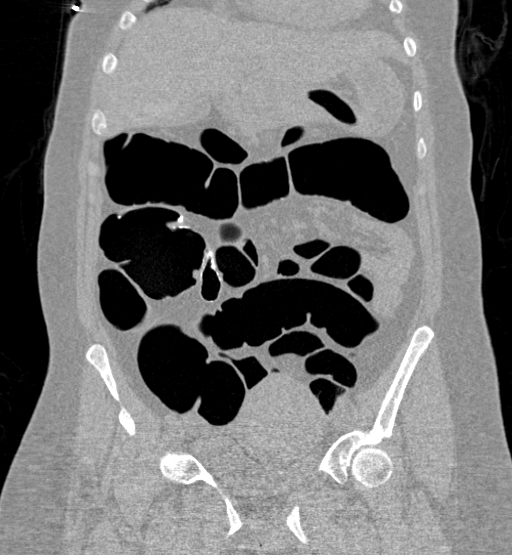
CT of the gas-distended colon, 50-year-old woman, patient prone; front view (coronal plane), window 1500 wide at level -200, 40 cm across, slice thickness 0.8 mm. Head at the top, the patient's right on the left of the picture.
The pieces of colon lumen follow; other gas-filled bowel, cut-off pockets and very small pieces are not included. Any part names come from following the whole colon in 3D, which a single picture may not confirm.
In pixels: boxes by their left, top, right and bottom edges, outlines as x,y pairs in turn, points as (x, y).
Colon lumen: 7 pieces.
1. Sigmoid colon, on the patient's right: (l=98, t=270, r=145, b=329); 3.0 cm wide; gas-filled, no fluid.
2. Cecum, on the patient's right: (l=99, t=208, r=204, b=298); 4.8 cm wide; gas-filled; some tagged residue lies along the wall.
3. Transverse colon, on the patient's right: (l=104, t=133, r=237, b=218); 5.0 cm wide; gas-filled, no fluid.
4. Sigmoid colon, on the patient's right: outline (165,326,174,327,201,344,207,353,207,365,223,361,234,370,244,393,231,420,210,423,198,412,202,402,199,394,189,409,178,412,147,385,139,368,139,347,148,332); 5.0 cm wide; no fluid.
5. Sigmoid colon near the descending colon, across the midline: outline (288,279,316,281,340,289,360,303,376,328,357,344,345,346,324,326,311,323,312,314,307,311,300,325,288,329,283,326,278,335,258,345,243,341,230,348,221,348,201,329,203,318,221,312,221,305,227,300,241,299,246,291,261,284); 3.9 cm wide; gas-filled, no fluid.
6. Transverse colon, near the midline: (l=240, t=158, r=288, b=207); 3.1 cm wide; no fluid.
7. Transverse colon, on the patient's left: (l=289, t=138, r=408, b=222); 4.9 cm wide; no fluid.